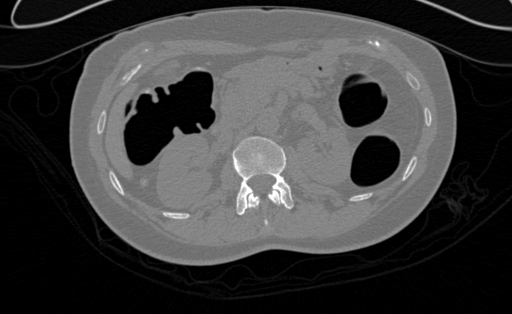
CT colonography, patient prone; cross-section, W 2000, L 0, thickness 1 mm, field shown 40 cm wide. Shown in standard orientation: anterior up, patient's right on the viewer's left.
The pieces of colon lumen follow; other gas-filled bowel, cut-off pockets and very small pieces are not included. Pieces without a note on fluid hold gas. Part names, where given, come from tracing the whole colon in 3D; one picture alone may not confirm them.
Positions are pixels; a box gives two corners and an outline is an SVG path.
Height: about 10 cm above the iliac crests. 3 separate pieces of colon lumen.
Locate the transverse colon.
On the patient's left, x1=339 y1=83 x2=386 y2=126, 3.2 cm wide.
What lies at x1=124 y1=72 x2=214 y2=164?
Right colic (hepatic) flexure, 3.3 cm wide.
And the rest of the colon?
Descending colon, on the patient's left, x1=351 y1=136 x2=399 y2=185, 3.3 cm wide.